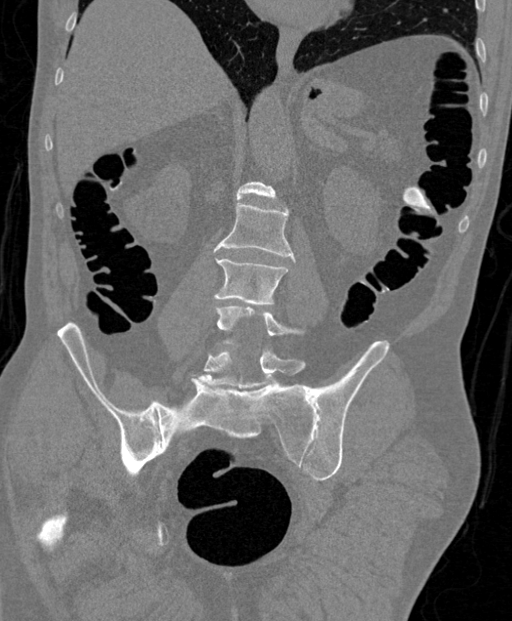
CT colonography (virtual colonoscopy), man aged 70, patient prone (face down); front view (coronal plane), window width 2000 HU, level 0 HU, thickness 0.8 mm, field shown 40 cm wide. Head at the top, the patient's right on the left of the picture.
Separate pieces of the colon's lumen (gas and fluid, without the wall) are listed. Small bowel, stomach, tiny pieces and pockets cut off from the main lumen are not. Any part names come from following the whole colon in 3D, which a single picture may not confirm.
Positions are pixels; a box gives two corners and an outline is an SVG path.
The open lumen of the colon shows in 11 places.
1. Ascending colon near the cecum, on the patient's right: outline M80 181L101 185L103 202L109 207L106 213H113L118 221L109 231L125 229L133 239L123 247L139 246L147 254L150 263L142 272L154 276L156 291L140 296L151 302L149 314L141 321H133L97 289L112 291L114 287L95 282V275H108L111 270L103 264L97 270L89 269L87 262L98 255L84 256L82 249L87 246L76 238L84 233L73 229L72 221L77 218L71 208L77 206L74 192Z; 2.6 cm wide; gas only.
2. Cecum near the ascending colon, on the patient's right: outline M90 292H93L97 295L103 302L112 308L113 311L124 318L129 323L128 329L109 333L104 332L99 326V315L92 311L88 306V294Z; 1.7 cm wide; gas only.
3. Ascending colon, on the patient's right: x1=94 y1=155 x2=123 y2=186; 1.8 cm wide; filled with gas.
4. Ascending colon, on the patient's right: x1=124 y1=149 x2=134 y2=165; 0.7 cm wide; gas-filled, no fluid.
5. Rectum near the sigmoid colon, near the midline: x1=178 y1=450 x2=290 y2=565; 4.7 cm wide; gas only.
6. Descending colon, on the patient's left: x1=342 y1=283 x2=375 y2=326; 2.0 cm wide; gas-filled, no fluid.
7. Descending colon, on the patient's left: x1=366 y1=274 x2=380 y2=290; 0.5 cm wide; filled with gas.
8. Descending colon, on the patient's left: outline M400 239L411 240L419 244L425 250L422 255L426 260L422 266L418 264L416 266L417 271L413 277L400 286L390 289L376 276L374 267L386 259L390 250H394L406 259L410 256L398 245Z; 2.4 cm wide; gas-filled, no fluid.
9. Descending colon, on the patient's left: outline M404 207L411 209L407 212L410 214L433 218L435 220L434 226L441 227L440 233L428 238H419L421 236L420 234L414 230L408 233H404L400 229L399 225V220L404 214L402 211Z; 1.5 cm wide; no fluid.
10. Descending colon, on the patient's left: x1=403 y1=188 x2=428 y2=207; 1.3 cm wide; filled with fluid, tagged (730 HU).
11. Descending colon near the splenic flexure, on the patient's left: outline M448 52L462 59L464 68L459 71L465 75L441 80L464 83L466 90L452 92L465 94L467 100L436 105L440 109L462 108L469 114L471 140L465 166L470 169V180L462 185L465 192L462 202L453 207L445 203L446 210L439 213L419 180L423 173L432 170L431 166H447L444 158L434 161L427 154V147L437 146L439 141L426 138L428 131L424 125L435 117L430 109L437 89L435 84L440 79L434 72L442 55Z; 2.9 cm wide; gas-filled, no fluid.